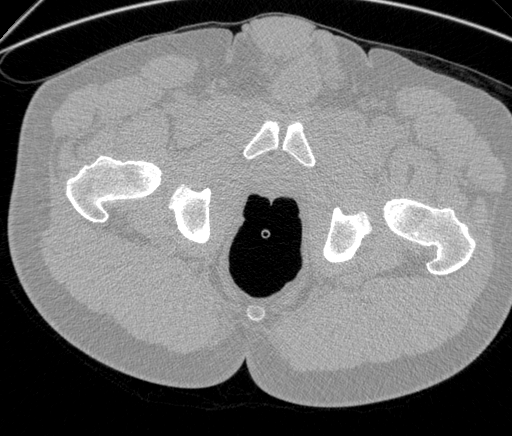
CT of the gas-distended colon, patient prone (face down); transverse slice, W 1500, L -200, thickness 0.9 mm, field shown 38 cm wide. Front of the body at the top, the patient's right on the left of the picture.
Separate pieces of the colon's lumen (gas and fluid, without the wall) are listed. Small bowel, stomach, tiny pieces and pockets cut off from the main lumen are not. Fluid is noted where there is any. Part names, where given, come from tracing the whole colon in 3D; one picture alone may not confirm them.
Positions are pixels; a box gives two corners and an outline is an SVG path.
Height: about 17 cm below the top of the iliac crests. One piece of colon lumen.
Rectum, near the midline, at x1=230 y1=195 x2=300 y2=296: 5.0 cm wide.